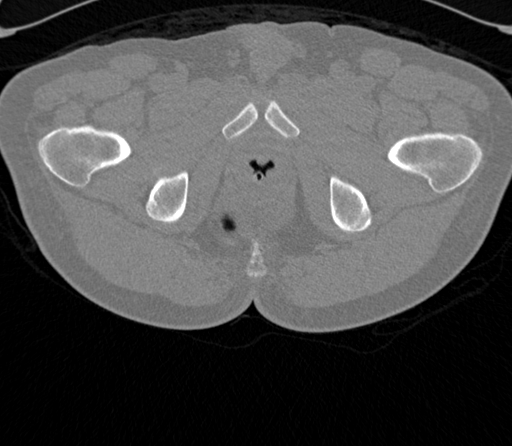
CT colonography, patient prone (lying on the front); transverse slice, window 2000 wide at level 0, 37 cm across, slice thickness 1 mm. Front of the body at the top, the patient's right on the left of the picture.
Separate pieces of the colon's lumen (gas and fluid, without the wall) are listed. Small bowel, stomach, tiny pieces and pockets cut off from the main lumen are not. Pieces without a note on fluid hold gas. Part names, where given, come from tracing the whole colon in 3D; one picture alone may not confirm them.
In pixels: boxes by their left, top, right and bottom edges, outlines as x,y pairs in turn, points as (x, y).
Level: about 17 cm below the top of the iliac crests. One piece of colon lumen.
Rectum, near the midline, at (l=251, t=162, r=272, b=174): 0.4 cm wide.